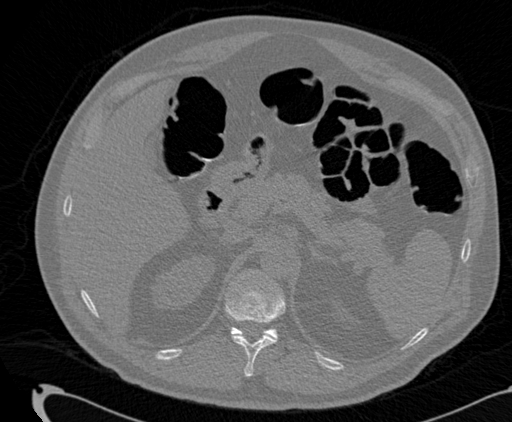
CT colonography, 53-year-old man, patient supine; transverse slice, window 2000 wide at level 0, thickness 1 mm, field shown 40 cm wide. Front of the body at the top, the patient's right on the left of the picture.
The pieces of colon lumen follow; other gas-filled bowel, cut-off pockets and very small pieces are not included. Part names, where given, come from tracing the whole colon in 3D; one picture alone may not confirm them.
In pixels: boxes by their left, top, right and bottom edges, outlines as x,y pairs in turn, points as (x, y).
Height: about 17 cm above the iliac crests. The open lumen of the colon shows in 3 places.
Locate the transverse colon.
Transverse colon running into the hepatic flexure, on the patient's right, (l=164, t=77, r=225, b=175), 3.6 cm wide, gas-filled; some tagged residue lies along the wall; on the patient's left, (l=260, t=68, r=322, b=123), 3.1 cm wide, gas-filled, no fluid.
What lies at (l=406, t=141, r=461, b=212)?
Descending colon near the left colic (splenic) flexure, 3.0 cm wide, no fluid.